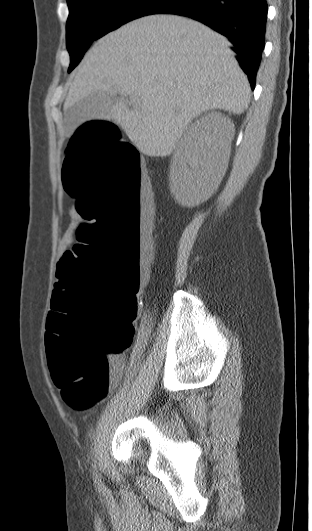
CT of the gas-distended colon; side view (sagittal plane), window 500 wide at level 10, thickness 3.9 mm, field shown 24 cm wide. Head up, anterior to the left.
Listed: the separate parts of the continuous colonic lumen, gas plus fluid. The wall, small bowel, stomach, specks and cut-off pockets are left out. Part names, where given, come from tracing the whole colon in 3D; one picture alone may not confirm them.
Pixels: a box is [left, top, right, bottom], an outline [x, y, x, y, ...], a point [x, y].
The fluid lies against the posterior wall of the bowel, so the patient is supine.
The plane lies 6 cm right of the midline. Colon lumen: one piece.
| Part | Place | Width | Content |
| --- | --- | --- | --- |
| stretch from the hepatic flexure to the cecum | [46, 122, 156, 407] | 5.4 cm | 10% of it is fluid, untagged (20 HU), up to 15 mm deep, fluid at [138, 174, 156, 290] and [107, 359, 131, 395] |